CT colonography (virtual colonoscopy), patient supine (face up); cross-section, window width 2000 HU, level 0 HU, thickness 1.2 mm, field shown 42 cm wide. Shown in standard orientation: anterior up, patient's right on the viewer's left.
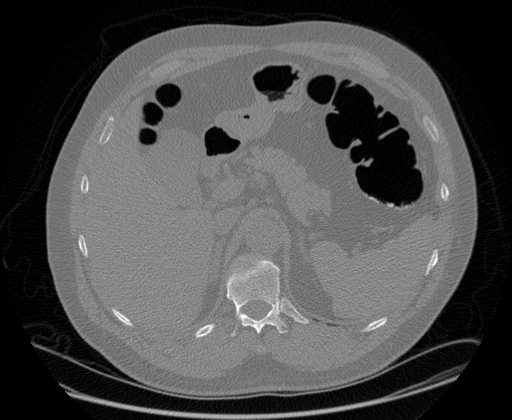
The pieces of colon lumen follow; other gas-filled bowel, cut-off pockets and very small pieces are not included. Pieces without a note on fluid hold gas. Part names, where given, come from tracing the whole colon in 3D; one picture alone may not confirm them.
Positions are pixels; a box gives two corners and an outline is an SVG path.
The slice lies about 13 cm above the top of the iliac crests. Colon lumen: 5 pieces.
Hepatic flexure, on the patient's right, at x1=140 y1=129 x2=155 y2=143: 1.1 cm wide. Hepatic flexure, on the patient's right, at x1=144 y1=103 x2=162 y2=124: 1.4 cm wide. Hepatic flexure, on the patient's right, at x1=156 y1=84 x2=180 y2=106: 1.8 cm wide. Transverse colon, on the patient's left, at x1=307 y1=76 x2=334 y2=103: 1.9 cm wide. Descending colon running into the left colic (splenic) flexure, on the patient's left, at outline M345 80L349 82L345 88L361 86L372 97L373 106L382 108L376 114L378 119L386 112L396 118L398 123L380 133L378 140L400 128L407 133L406 143L414 153L412 168L419 171L422 187L418 197L409 203L384 202L361 188L357 167L367 168L374 159L370 156L365 160L364 156L353 161L352 148L362 144L358 137H353L344 148L331 140L326 118L328 114L339 113L333 101Z: 3.9 cm wide, gas-filled; some tagged residue lies along the wall.